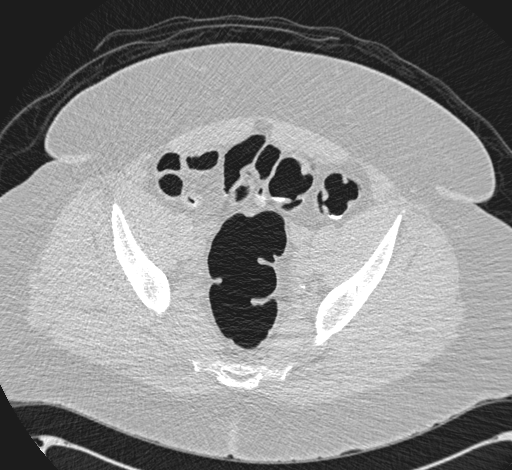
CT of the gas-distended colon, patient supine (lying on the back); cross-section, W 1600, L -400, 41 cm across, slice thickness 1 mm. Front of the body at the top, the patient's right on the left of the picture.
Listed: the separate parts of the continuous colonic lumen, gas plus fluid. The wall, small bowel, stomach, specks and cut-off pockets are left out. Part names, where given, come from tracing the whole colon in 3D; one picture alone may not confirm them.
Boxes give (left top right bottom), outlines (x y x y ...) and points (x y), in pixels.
Height: about 8 cm below the iliac crests. 3 separate pieces of colon lumen.
1. Loop of colon, near the midline: (208 212 285 347); 3.8 cm wide; gas only.
2. Loop of colon, on the patient's left: outline (287 158 295 160 302 176 310 175 312 178 308 188 298 193 293 200 286 196 272 195 269 190 269 183 274 177 277 167 282 160); 2.4 cm wide; gas, with bright residue at its wall.
3. Loop of colon, on the patient's left: outline (333 174 339 174 343 184 347 184 349 181 352 181 356 185 357 189 356 197 350 198 346 201 346 207 340 214 331 212 323 202 319 206 320 204 318 201 319 193 322 202 328 199 329 192 325 187 325 180); 1.7 cm wide; gas-filled; some tagged residue lies along the wall.
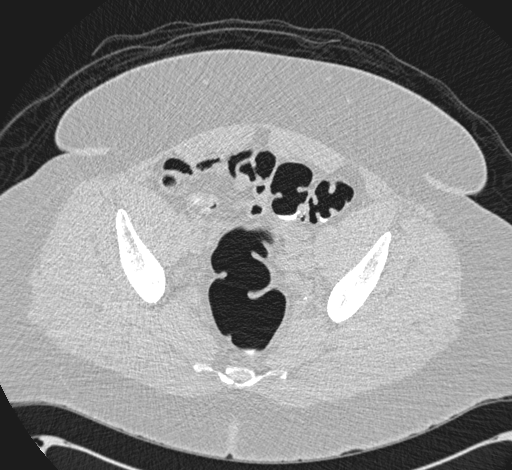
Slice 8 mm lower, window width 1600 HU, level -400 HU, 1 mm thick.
3 separate pieces of colon lumen.
1. Loop of colon, near the midline: (209 229 285 348); 3.8 cm wide; gas only.
2. Loop of colon, on the patient's left: (271 163 311 214); 2.1 cm wide; gas, with bright residue at its wall.
3. Loop of colon, on the patient's left: outline (323 181 328 183 327 192 331 195 335 192 338 182 350 187 352 195 349 200 344 200 340 209 330 206 327 209 329 214 328 216 324 217 319 211 315 211 314 215 316 221 312 222 310 221 309 201 311 198 313 205 318 204 319 200 315 191 318 185); 1.3 cm wide; gas, with bright residue at its wall.
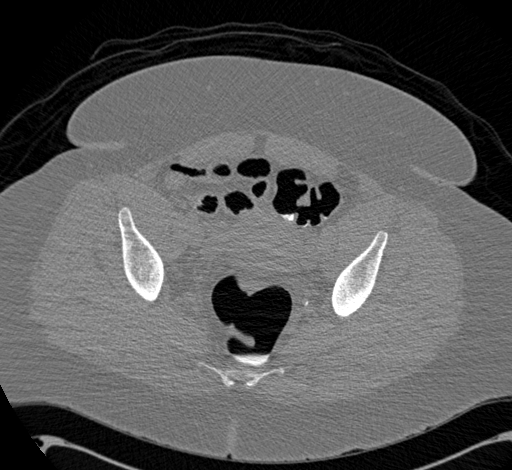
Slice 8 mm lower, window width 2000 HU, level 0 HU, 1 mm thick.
2 separate pieces of colon lumen.
1. Loop of colon, near the midline: outline (230 276 248 297 276 287 286 291 290 298 287 320 268 352 267 360 259 365 241 362 233 356 228 341 234 339 242 347 256 349 255 338 233 322 221 320 214 308 214 289); 3.5 cm wide; about 10% fluid, tagged bright, near 730 HU, up to 11 mm deep, fluid at (233 352 268 365).
2. Loop of colon, on the patient's left: outline (293 169 301 171 304 176 304 179 295 177 293 182 297 186 306 186 306 190 295 199 297 207 311 205 312 188 315 198 321 200 322 194 319 187 324 183 330 183 338 194 337 204 327 215 319 212 319 221 315 224 311 223 309 218 299 224 297 211 281 213 275 208 273 201 278 192 278 174 284 170); 1.7 cm wide; gas-filled; some tagged residue lies along the wall.